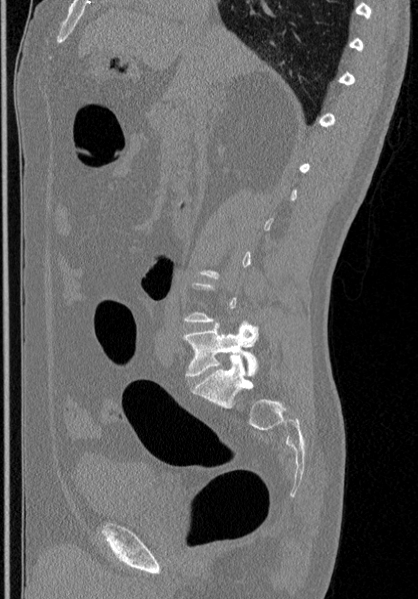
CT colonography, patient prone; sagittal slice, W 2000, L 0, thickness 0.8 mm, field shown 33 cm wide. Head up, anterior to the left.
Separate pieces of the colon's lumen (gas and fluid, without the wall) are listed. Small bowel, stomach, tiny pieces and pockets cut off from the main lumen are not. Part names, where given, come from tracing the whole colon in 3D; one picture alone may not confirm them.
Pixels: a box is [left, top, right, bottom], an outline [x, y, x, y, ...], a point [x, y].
The plane lies 3 cm right of the midline. 4 separate pieces of colon lumen.
Transverse colon at [74, 104, 124, 166]: 3.5 cm wide, gas-filled, no fluid. Sigmoid colon at [95, 301, 135, 364]: 3.1 cm wide, filled with gas. Sigmoid colon near the rectum at outline [141, 380, 158, 385, 180, 409, 208, 427, 230, 451, 230, 458, 210, 466, 175, 465, 151, 453, 126, 416, 122, 402, 126, 388]: 4.2 cm wide, no fluid. Rectum at [187, 470, 268, 545]: 4.9 cm wide, a trace of fluid.